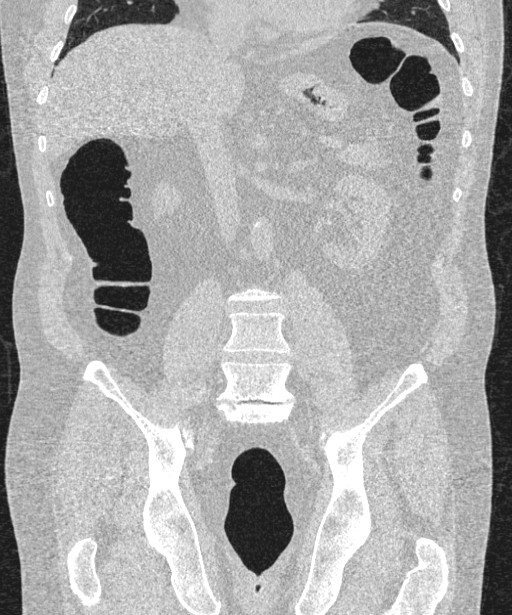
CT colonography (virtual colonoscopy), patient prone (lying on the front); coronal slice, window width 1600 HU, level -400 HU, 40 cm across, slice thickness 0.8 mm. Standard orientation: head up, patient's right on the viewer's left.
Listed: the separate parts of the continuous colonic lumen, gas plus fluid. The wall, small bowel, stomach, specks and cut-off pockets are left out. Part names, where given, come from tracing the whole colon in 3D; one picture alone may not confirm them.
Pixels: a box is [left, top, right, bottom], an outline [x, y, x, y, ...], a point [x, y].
The open lumen of the colon shows in 9 places.
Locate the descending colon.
On the patient's left, [390, 56, 438, 110], 3.2 cm wide, filled with gas; on the patient's left, [414, 108, 438, 121], 0.5 cm wide, gas-filled, no fluid; on the patient's left, [417, 121, 439, 139], 1.2 cm wide, gas only; on the patient's left, [418, 145, 432, 162], 0.7 cm wide, gas-filled, no fluid.
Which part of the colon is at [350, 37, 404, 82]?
Left colic (splenic) flexure, 3.3 cm wide, gas-filled, no fluid.
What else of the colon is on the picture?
Hepatic flexure running into the ascending colon, on the patient's right, outline [97, 139, 110, 140, 123, 152, 123, 167, 130, 173, 123, 186, 130, 193, 127, 198, 120, 195, 118, 201, 130, 205, 131, 219, 126, 222, 144, 237, 151, 267, 148, 280, 95, 278, 93, 268, 99, 263, 89, 255, 65, 210, 62, 174, 79, 148], 4.7 cm wide, gas only.
Ascending colon, on the patient's right, [95, 287, 149, 310], 1.7 cm wide, filled with gas.
Ascending colon, on the patient's right, [95, 308, 139, 335], 1.8 cm wide, gas-filled, no fluid.
Rectum, near the midline, [225, 448, 292, 574], 5.1 cm wide, no fluid.